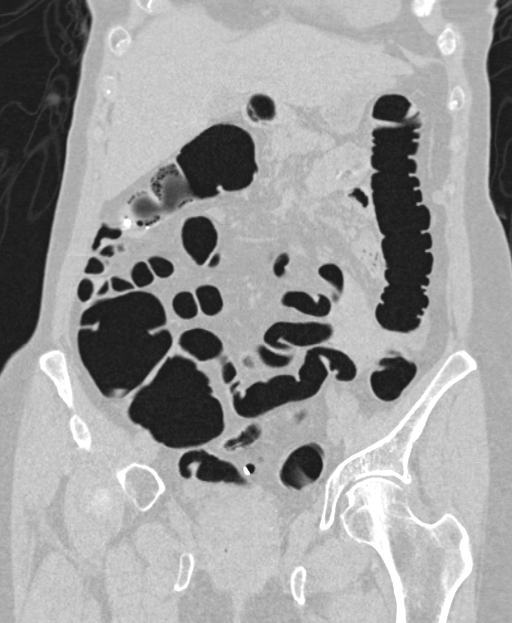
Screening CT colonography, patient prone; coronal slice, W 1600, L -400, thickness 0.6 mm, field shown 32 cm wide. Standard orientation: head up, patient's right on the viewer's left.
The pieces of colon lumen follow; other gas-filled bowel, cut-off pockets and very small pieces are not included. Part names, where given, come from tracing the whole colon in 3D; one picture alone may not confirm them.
Boxes give (left top right bottom), outlines (x y x y ...) and points (x y), in pixels.
Colon lumen: 8 pieces.
1. Cecum-ascending junction, on the patient's right: (78 292 171 394); 4.1 cm wide; filled with gas.
2. Transverse colon near the hepatic flexure, on the patient's right: outline (220 124 234 125 251 139 256 169 250 182 233 190 218 183 217 192 204 196 202 202 179 202 168 224 127 228 117 214 120 207 132 209 134 193 152 193 153 184 158 181 156 170 163 165 178 165 177 157 184 146); 3.7 cm wide; almost all gas.
3. Cecum, on the patient's right: (129 357 222 447); 4.4 cm wide; filled with gas.
4. Transverse colon, on the patient's right: (182 216 216 264); 2.1 cm wide; gas only.
5. Sigmoid colon, near the midline: outline (302 446 312 446 316 450 320 457 321 468 315 479 312 479 297 466 295 480 299 485 298 488 297 486 286 483 281 476 282 469 290 455); 1.5 cm wide; filled with gas.
6. Sigmoid-descending junction, on the patient's left: (371 357 415 399); 1.8 cm wide; gas-filled, no fluid.
7. Left colic (splenic) flexure running into the transverse colon, on the patient's left: (372 123 432 330); 2.6 cm wide; gas only.
8. Left colic (splenic) flexure, on the patient's left: (373 95 409 122); 1.6 cm wide; gas only.